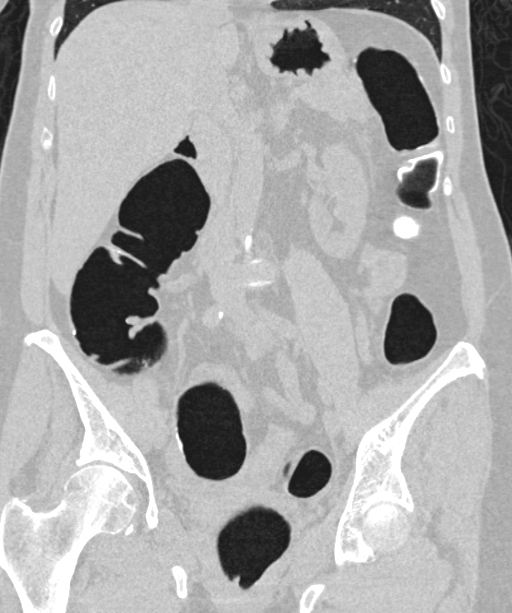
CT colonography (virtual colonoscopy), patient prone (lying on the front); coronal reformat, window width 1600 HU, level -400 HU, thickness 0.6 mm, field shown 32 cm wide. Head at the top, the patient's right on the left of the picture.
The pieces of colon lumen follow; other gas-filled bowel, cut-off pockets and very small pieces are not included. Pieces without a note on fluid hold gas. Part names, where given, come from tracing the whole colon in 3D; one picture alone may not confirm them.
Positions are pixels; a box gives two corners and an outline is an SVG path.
The open lumen of the colon shows in 8 places.
1. Hepatic flexure running into the ascending colon, on the patient's right: outline M175 159L196 173L208 196L207 213L191 247L158 274L156 287L147 288L157 309L124 319L131 340L146 326L160 327L159 355L133 360L136 371H119L134 358L102 363L99 354L81 347L71 312L73 287L98 248L118 265L125 257L147 267L112 239L118 231L144 239L120 224L122 202L141 178Z; 4.7 cm wide.
2. Cecum, on the patient's right: x1=178 y1=384 x2=245 y2=478; 3.9 cm wide; gas-filled; some tagged residue lies along the wall.
3. Rectum, near the midline: x1=218 y1=508 x2=289 y2=587; 3.6 cm wide.
4. Sigmoid colon, on the patient's left: x1=289 y1=450 x2=330 y2=497; 2.1 cm wide.
5. Descending colon running into the splenic flexure, on the patient's left: outline M369 48L395 52L413 68L435 118L437 133L430 141L414 148L392 146L382 116L357 70L360 54Z; 3.3 cm wide.
6. Junction of the sigmoid and descending colon, on the patient's left: x1=385 y1=294 x2=435 y2=363; 3.0 cm wide.
7. Descending colon, on the patient's left: x1=395 y1=217 x2=416 y2=237; 1.2 cm wide; fluid-filled, almost no gas, tagged (1300 HU).
8. Descending colon, on the patient's left: x1=398 y1=153 x2=442 y2=209; 1.9 cm wide; gas-filled; some tagged residue lies along the wall.